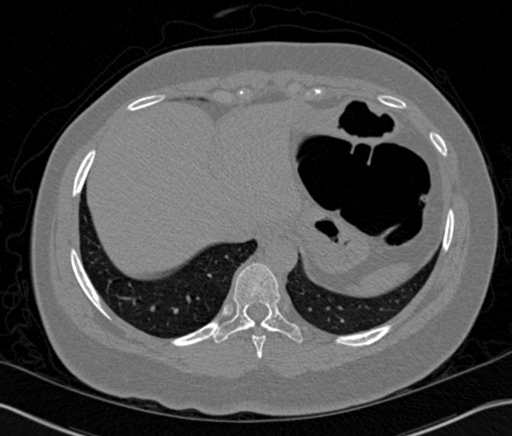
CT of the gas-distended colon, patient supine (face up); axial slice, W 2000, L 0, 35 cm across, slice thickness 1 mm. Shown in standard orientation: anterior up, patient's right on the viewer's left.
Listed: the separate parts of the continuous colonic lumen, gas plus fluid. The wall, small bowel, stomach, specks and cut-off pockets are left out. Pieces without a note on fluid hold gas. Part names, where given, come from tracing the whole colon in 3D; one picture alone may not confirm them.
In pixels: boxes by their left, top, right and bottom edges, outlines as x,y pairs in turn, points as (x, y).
Height: about 21 cm above the top of the iliac crests. The open lumen of the colon shows in one place.
1. Splenic flexure running into the transverse colon, on the patient's left: (l=297, t=136, r=429, b=244); 4.5 cm wide.